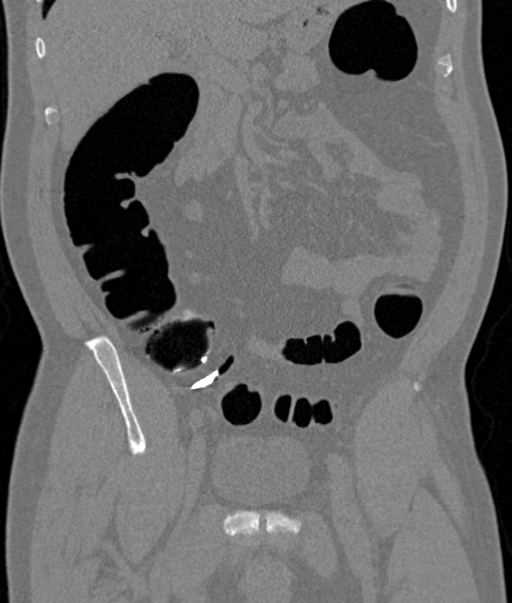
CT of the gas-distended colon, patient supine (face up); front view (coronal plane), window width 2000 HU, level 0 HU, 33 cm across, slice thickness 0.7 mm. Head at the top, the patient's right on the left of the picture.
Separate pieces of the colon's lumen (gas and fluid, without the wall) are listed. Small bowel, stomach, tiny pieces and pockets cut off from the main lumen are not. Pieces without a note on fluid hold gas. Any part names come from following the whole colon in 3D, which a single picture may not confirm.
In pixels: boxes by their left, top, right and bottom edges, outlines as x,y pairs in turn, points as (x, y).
7 separate pieces of colon lumen.
| Part | Side | Place | Width | Content |
| --- | --- | --- | --- | --- |
| ascending colon near the cecum | on the patient's right | outline (163,74,192,78,197,88,194,113,167,155,147,173,113,175,117,180,132,181,133,195,119,205,126,210,131,202,138,201,144,208,148,222,139,232,145,238,150,230,155,233,174,293,174,302,154,326,134,329,130,321,146,310,118,318,106,304,110,292,102,289,104,282,121,277,126,271,117,269,94,278,84,259,94,244,73,242,65,212,65,179,74,152,96,121,134,89,150,85,153,77) | 4.6 cm | a trace of fluid |
| cecum | on the patient's right | (l=146, t=316, r=213, b=373) | 3.2 cm | gas-filled; some tagged residue lies along the wall |
| upper rectum or lowest sigmoid colon | near the midline | (l=222, t=384, r=260, b=424) | 2.2 cm | gas |
| sigmoid colon | near the midline | (l=275, t=396, r=290, b=421) | 0.9 cm | gas |
| sigmoid colon | on the patient's left | (l=293, t=398, r=331, b=426) | 1.1 cm | gas |
| left colic (splenic) flexure | on the patient's left | (l=329, t=0, r=416, b=80) | 4.3 cm | gas |
| descending colon | on the patient's left | (l=375, t=295, r=421, b=337) | 2.5 cm | gas |